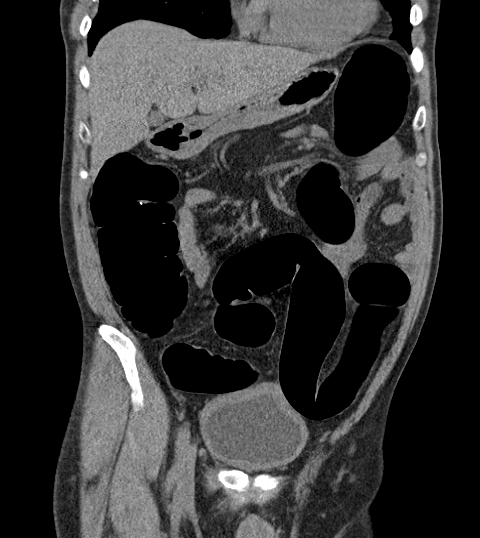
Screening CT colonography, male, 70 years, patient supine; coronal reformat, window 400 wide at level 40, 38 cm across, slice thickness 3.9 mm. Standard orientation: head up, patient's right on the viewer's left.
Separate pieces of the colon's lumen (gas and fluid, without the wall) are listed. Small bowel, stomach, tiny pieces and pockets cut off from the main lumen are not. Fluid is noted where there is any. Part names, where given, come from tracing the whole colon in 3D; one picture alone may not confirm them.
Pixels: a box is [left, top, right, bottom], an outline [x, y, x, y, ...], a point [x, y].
The open lumen of the colon shows in 7 places.
1. Colon, on the patient's right: [91, 155, 185, 333]; 4.9 cm wide.
2. Colon, on the patient's right: [164, 344, 251, 391]; 3.1 cm wide.
3. Colon, on the patient's left: outline [287, 235, 310, 242, 334, 268, 342, 287, 343, 317, 316, 374, 314, 405, 322, 385, 344, 362, 362, 309, 393, 312, 377, 329, 374, 353, 351, 399, 322, 418, 299, 411, 285, 394, 280, 376, 294, 282, 302, 263, 296, 260, 291, 278, 265, 292, 256, 293, 247, 286, 249, 296, 226, 301, 218, 299, 214, 292, 215, 281, 228, 260, 255, 245]; 4.2 cm wide.
4. Colon, near the midline: [215, 304, 273, 344]; 3.1 cm wide.
5. Colon, on the patient's left: [300, 167, 352, 241]; 3.4 cm wide.
6. Colon, on the patient's left: [336, 47, 408, 152]; 5.4 cm wide.
7. Colon, on the patient's left: [350, 264, 408, 304]; 2.9 cm wide.